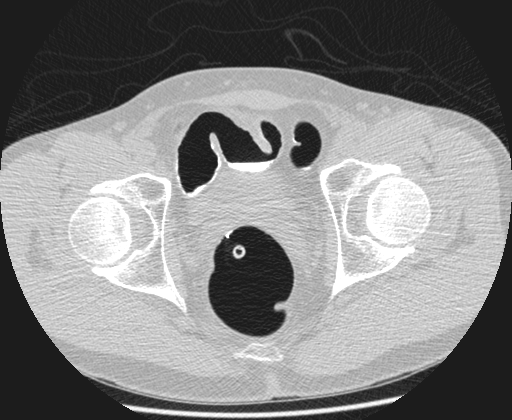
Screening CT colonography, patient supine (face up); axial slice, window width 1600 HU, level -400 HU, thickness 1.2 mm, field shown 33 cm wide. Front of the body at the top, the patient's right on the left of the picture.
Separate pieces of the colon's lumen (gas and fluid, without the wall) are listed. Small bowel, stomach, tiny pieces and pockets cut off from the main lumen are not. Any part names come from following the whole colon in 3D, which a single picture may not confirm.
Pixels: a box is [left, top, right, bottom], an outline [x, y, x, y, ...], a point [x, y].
Height: about 15 cm below the top of the iliac crests. The open lumen of the colon shows in 2 places.
Rectum, near the midline, at [209, 227, 292, 335]: 4.9 cm wide, gas-filled, no fluid. Sigmoid colon, on the patient's left, at [291, 123, 320, 166]: 1.3 cm wide, gas only.